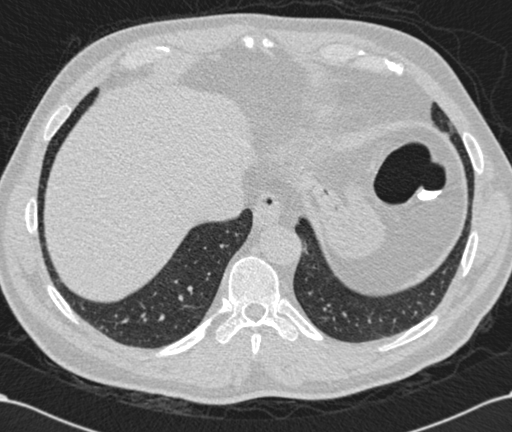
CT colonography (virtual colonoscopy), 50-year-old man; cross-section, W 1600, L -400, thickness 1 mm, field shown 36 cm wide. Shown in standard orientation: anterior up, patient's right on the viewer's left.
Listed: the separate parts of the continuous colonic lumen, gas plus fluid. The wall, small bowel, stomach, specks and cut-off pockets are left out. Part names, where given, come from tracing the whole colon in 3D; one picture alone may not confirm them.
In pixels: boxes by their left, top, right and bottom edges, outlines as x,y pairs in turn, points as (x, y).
The fluid lies against the back wall of the bowel, so the patient is supine (face up).
Level: about 21 cm above the top of the iliac crests. Colon lumen: one piece.
1. Left colic (splenic) flexure, on the patient's left: (l=374, t=144, r=444, b=203); 3.0 cm wide; 5% of it is fluid, tagged (1240 HU), up to 9 mm deep, fluid at (l=419, t=187, r=440, b=199).